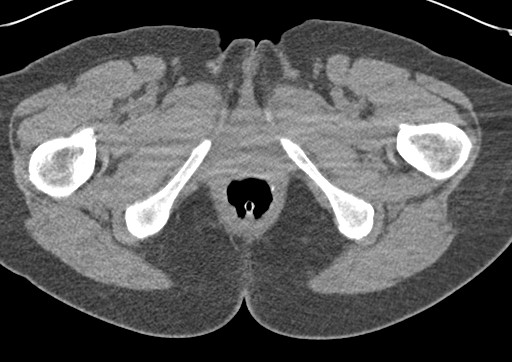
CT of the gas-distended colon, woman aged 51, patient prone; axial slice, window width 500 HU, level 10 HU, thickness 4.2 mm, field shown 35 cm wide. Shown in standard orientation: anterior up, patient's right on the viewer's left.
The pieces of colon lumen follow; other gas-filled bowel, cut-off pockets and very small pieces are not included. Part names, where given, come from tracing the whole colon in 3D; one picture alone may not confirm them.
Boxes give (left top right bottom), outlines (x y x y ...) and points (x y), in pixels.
The slice lies about 20 cm below the top of the iliac crests. Colon lumen: one piece.
Rectum, near the midline, at outline (249 181 264 183 270 196 266 208 256 216 254 212 256 204 250 197 247 197 242 204 242 215 239 214 235 204 229 199 228 189 232 184 240 185): 1.3 cm wide, gas-filled, no fluid.